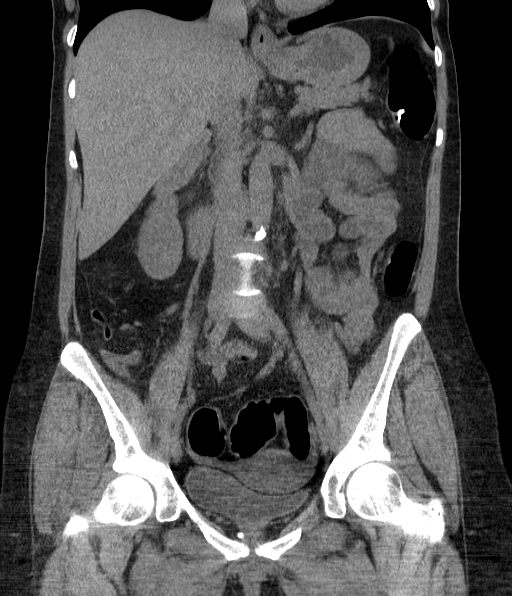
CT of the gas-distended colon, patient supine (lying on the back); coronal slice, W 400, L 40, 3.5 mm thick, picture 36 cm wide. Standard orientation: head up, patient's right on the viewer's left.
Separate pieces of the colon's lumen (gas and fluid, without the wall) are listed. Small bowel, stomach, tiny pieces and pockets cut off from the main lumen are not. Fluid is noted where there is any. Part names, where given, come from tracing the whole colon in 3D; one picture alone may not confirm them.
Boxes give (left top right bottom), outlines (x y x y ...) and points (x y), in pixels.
5 separate pieces of colon lumen.
Sigmoid colon, on the patient's right, at (190 411 220 454): 1.9 cm wide. Sigmoid colon, near the midline, at (232 403 274 455): 2.4 cm wide. Sigmoid colon, on the patient's left, at outline (291 399 298 400 304 409 308 446 306 452 302 456 295 452 296 449 292 445 286 422 285 406 283 404 278 411 272 406 272 402 278 402 279 400 280 402 282 400 283 402 286 402): 1.4 cm wide. Descending colon, on the patient's left, at (387 245 415 291): 1.5 cm wide. Descending colon running into the left colic (splenic) flexure, on the patient's left, at (390 52 434 137): 2.5 cm wide, gas-filled; some tagged residue lies along the wall.